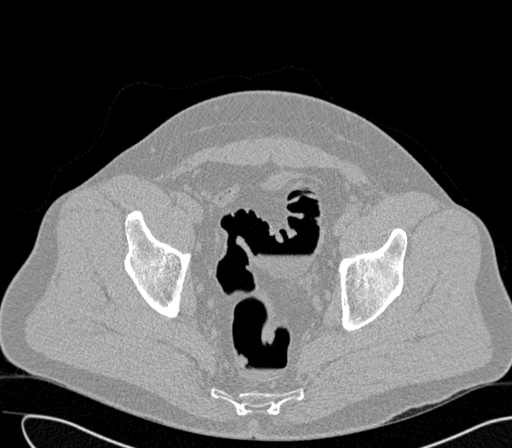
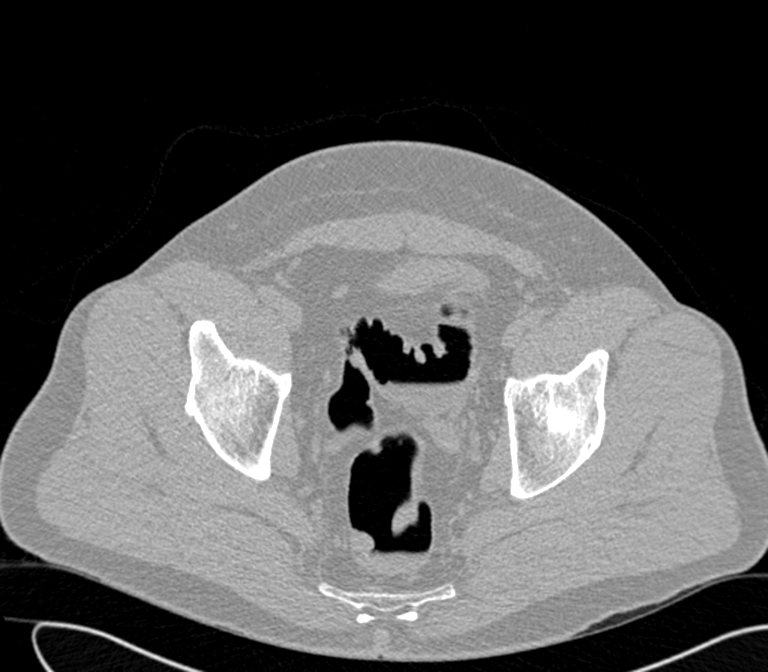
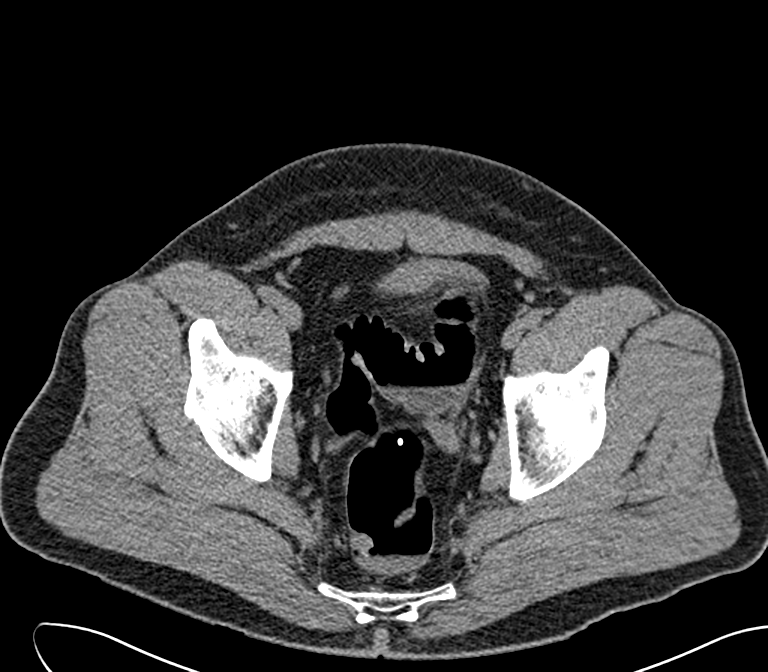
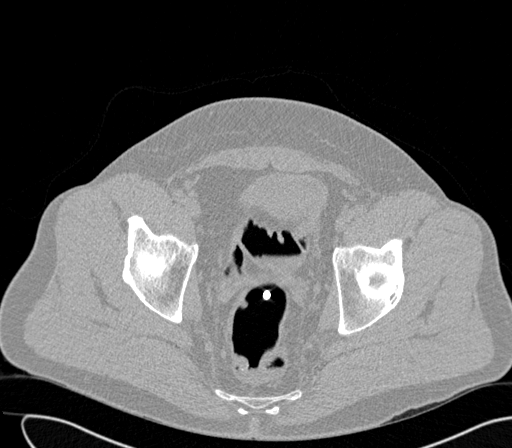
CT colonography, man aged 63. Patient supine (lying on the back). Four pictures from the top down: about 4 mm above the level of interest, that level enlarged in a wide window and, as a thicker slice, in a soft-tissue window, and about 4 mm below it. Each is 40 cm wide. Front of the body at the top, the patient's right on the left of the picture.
The slice lies about 12 cm below the top of the iliac crests.
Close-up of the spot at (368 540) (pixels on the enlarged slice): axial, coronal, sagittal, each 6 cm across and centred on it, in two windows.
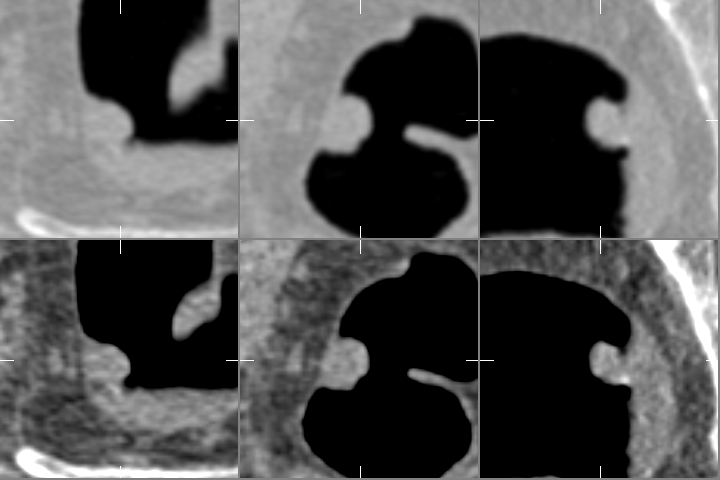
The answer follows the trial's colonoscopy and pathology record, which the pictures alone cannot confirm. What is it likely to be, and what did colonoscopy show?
A polyp; the trial's record marks one at this level. Recorded size 20 mm, rectum.
Pathology: tubulovillous adenoma.
The size was measured at colonoscopy. By the record this matches C-RADS (2023) C3.